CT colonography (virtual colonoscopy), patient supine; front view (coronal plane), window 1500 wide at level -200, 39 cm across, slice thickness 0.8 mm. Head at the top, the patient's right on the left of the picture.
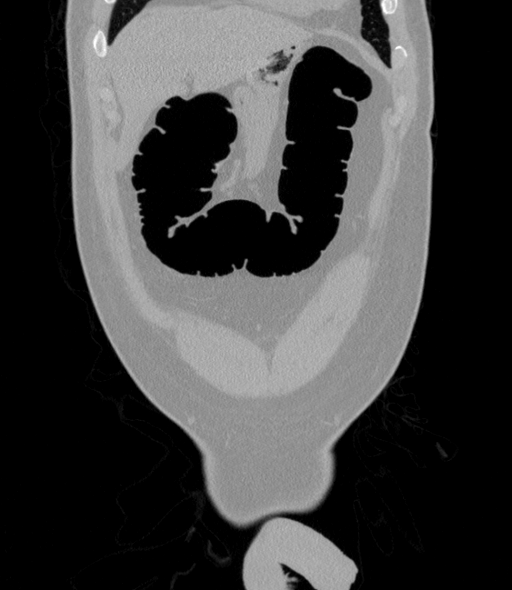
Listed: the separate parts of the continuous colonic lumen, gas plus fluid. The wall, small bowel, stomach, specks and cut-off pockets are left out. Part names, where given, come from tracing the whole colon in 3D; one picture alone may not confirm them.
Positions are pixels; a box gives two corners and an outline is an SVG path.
One piece of colon lumen.
1. Transverse colon near the right colic (hepatic) flexure, across the midline: outline M316 46L334 51L370 82L369 93L359 100L332 88L355 105L356 115L350 126L335 127L349 132L351 148L347 159L339 160L346 180L342 193L333 195L342 203L333 215L338 220L331 239L311 264L290 274H254L246 257L226 274L203 275L198 269L190 274L165 264L142 233L138 194L146 189H136L132 179L146 135L153 129L166 133L156 124L159 111L170 108L166 103L174 97L186 102L215 94L227 101L224 108L236 123L227 154L212 164L211 185L198 189L209 192V199L192 214H175L168 238L232 200L257 205L267 223L273 213L282 215L296 235L294 220L302 223L303 217L290 214L280 201L279 181L288 169L285 148L296 143L286 134L291 79Z; 5.1 cm wide; filled with gas.